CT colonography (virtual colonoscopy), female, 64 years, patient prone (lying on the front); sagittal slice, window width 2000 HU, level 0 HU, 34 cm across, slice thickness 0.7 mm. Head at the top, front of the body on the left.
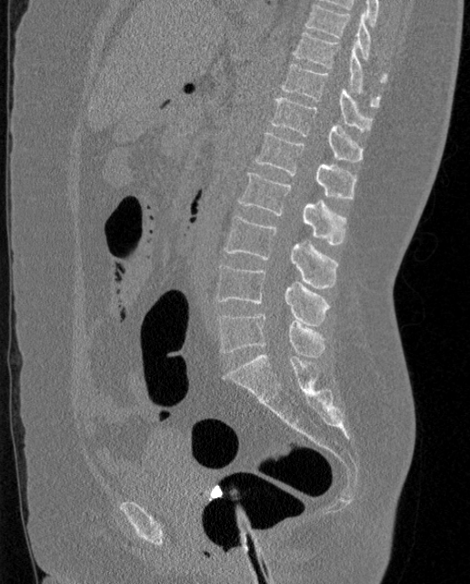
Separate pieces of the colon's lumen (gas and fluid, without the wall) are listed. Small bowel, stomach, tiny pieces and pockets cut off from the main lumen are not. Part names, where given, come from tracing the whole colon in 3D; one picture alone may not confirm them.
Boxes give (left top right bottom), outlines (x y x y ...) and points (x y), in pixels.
The plane lies in the midline. The open lumen of the colon shows in 7 places.
1. Transverse colon: outline (127 197 134 197 137 200 140 207 140 221 155 222 158 228 142 229 140 233 161 234 157 238 139 237 125 255 115 255 110 250 105 228 113 212); 2.7 cm wide; about 15% fluid, not tagged, about 0 HU, up to 13 mm deep, fluid at (141 222 158 229) and (140 234 161 238).
2. Sigmoid colon: (141 291 187 405); 3.1 cm wide; no fluid.
3. Sigmoid colon: (185 419 237 468); 3.3 cm wide; 10% of it is fluid, untagged (10 HU), up to 7 mm deep, fluid at (185 435 193 456) and (185 459 198 463).
4. Rectum: (203 495 238 550); 2.2 cm wide; gas, with bright residue at its wall.
5. Rectum: outline (237 473 252 474 284 491 302 504 302 511 295 515 287 515 262 529 253 527 240 501 241 490 237 485 231 482 231 485 224 487 219 496 211 497 209 494 212 488 223 487 221 480); 2.9 cm wide; 5% of it is fluid, tagged (2300 HU), up to 10 mm deep, fluid at (209 487 222 496).
6. Colonic loop: (248 537 264 583); 0.4 cm wide; gas, with bright residue at its wall.
7. Rectosigmoid region: outline (294 449 315 451 327 462 330 467 330 483 321 494 310 495 259 470 261 464 267 461 279 461 287 457); 3.0 cm wide; gas-filled, no fluid.